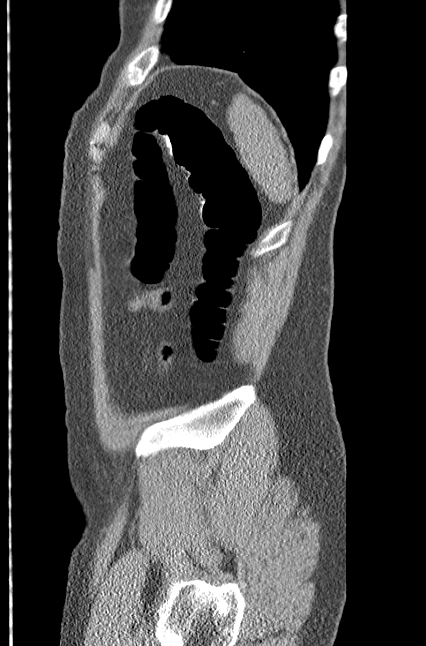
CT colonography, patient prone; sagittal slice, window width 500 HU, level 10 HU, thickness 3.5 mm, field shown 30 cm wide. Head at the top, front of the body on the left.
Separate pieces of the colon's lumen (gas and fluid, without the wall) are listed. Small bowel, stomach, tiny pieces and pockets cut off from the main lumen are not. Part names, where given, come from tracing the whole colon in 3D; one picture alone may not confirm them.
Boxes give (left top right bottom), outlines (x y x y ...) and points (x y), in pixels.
The plane lies 12 cm left of the midline. The open lumen of the colon shows in 2 places.
1. Colon: (133 133 174 282); 2.5 cm wide; gas-filled, no fluid.
2. Colon: outline (165 97 176 98 200 111 218 130 244 171 259 208 253 238 241 242 241 249 231 258 231 274 220 290 226 293 227 301 213 306 223 310 222 321 213 323 220 326 219 336 202 338 214 343 205 348 211 352 208 359 199 353 193 310 201 300 200 288 209 283 205 271 209 253 206 236 221 227 206 223 207 197 192 186 193 172 176 159 171 136 161 133 158 126 145 129 136 124 144 106 157 104); 3.4 cm wide; gas-filled; some tagged residue lies along the wall.